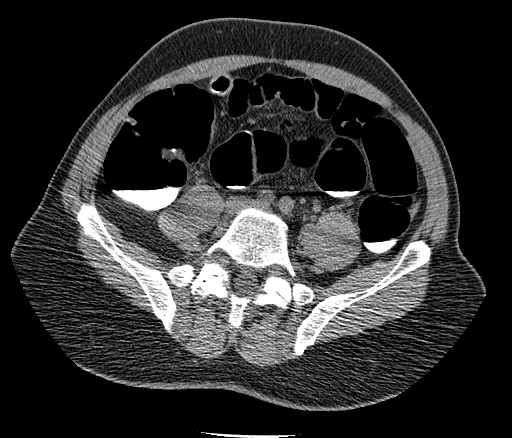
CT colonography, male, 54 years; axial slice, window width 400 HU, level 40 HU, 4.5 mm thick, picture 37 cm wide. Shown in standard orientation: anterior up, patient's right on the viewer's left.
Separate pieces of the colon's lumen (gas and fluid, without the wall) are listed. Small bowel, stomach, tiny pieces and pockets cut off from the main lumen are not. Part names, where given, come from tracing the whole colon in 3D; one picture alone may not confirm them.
Pixels: a box is [left, top, right, bottom], an outline [x, y, x, y, ...], a point [x, y].
Position: supine, as the fluid layers on the back side.
Height: about 3 cm below the top of the iliac crests. The open lumen of the colon shows in 7 places.
1. Cecum, on the patient's right: outline [186, 85, 206, 93, 212, 104, 204, 147, 190, 160, 182, 144, 171, 146, 160, 141, 156, 147, 160, 158, 169, 165, 182, 165, 184, 179, 181, 183, 166, 180, 159, 186, 164, 190, 163, 206, 142, 207, 119, 196, 108, 185, 105, 177, 122, 179, 125, 175, 115, 160, 110, 164, 105, 161, 125, 127, 132, 138, 147, 139, 140, 121, 130, 114, 136, 105, 166, 90, 173, 98, 177, 95, 176, 87]; 3.6 cm wide; fluid fills about 10%, tagged (1390 HU), up to 17 mm deep, fluid at [112, 187, 164, 209].
2. Sigmoid colon, near the midline: [211, 133, 249, 184]; 2.7 cm wide; gas, with bright residue at its wall.
3. Sigmoid colon, near the midline: [255, 132, 284, 169]; 1.9 cm wide; gas only.
4. Sigmoid colon, on the patient's left: [316, 143, 364, 196]; 3.0 cm wide; fluid fills about 10%, tagged bright, near 1050 HU, up to 5 mm deep, fluid at [326, 190, 357, 196].
5. Junction of the sigmoid and descending colon, on the patient's left: [359, 198, 408, 234]; 2.2 cm wide; gas only.
6. Sigmoid colon near the descending colon, on the patient's left: [363, 119, 416, 193]; 3.0 cm wide; filled with gas.
7. Junction of the sigmoid and descending colon, on the patient's left: [363, 234, 394, 251]; 1.0 cm wide; fluid fills about 80%, tagged (940 HU), up to 12 mm deep, fluid at [365, 236, 394, 251].